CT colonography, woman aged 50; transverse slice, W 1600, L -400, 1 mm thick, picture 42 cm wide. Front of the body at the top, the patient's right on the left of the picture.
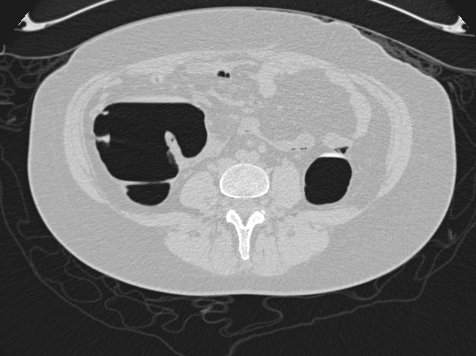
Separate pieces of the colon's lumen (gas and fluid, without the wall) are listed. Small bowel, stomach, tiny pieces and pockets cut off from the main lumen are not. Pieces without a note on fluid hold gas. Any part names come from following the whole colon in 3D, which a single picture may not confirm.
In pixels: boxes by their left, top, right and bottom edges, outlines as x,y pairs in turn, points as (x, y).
Position: prone, as the fluid layers on the front side.
Level: about 1 cm above the iliac crests. 3 separate pieces of colon lumen.
Cecum near the ascending colon, on the patient's right, at (l=94, t=96, r=206, b=181): 5.1 cm wide, 5% of it is fluid, not tagged, about 50 HU, up to 7 mm deep, fluid at (l=119, t=96, r=183, b=103). Ascending colon near the cecum, on the patient's right, at (l=127, t=183, r=168, b=204): 1.9 cm wide. Descending colon near the sigmoid colon, on the patient's left, at (l=305, t=158, r=350, b=203): 3.7 cm wide, gas-filled; some tagged residue lies along the wall.